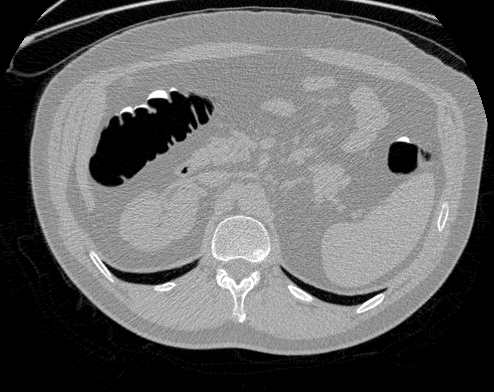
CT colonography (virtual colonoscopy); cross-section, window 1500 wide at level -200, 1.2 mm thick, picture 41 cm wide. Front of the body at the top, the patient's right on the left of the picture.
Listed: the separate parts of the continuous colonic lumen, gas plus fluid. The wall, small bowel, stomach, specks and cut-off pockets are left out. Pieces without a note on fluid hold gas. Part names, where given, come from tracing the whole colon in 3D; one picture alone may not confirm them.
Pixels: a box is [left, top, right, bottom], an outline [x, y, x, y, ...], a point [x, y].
The fluid lies against the front wall of the bowel, so the patient is prone (lying on the front).
The slice lies about 11 cm above the iliac crests. Colon lumen: 2 pieces.
| Part | Side | Place | Width | Content |
| --- | --- | --- | --- | --- |
| hepatic flexure | on the patient's right | outline [171, 89, 185, 98, 197, 96, 209, 102, 211, 113, 203, 106, 207, 120, 199, 121, 191, 102, 196, 127, 188, 122, 190, 131, 182, 140, 171, 134, 172, 143, 166, 142, 165, 151, 147, 159, 130, 177, 120, 174, 121, 183, 107, 185, 97, 181, 91, 174, 90, 160, 111, 119, 117, 117, 121, 126, 125, 122, 121, 111, 142, 104, 148, 114, 155, 114, 157, 109, 148, 103, 148, 96, 163, 91, 170, 104] | 4.1 cm | 5% of it is fluid, tagged bright, near 1160 HU, up to 8 mm deep, fluid at [148, 90, 167, 99] and [121, 107, 135, 113] |
| descending colon | on the patient's left | [388, 137, 416, 172] | 2.3 cm | about 10% fluid, contrast-tagged, about 870 HU, up to 6 mm deep, fluid at [397, 137, 409, 143] |
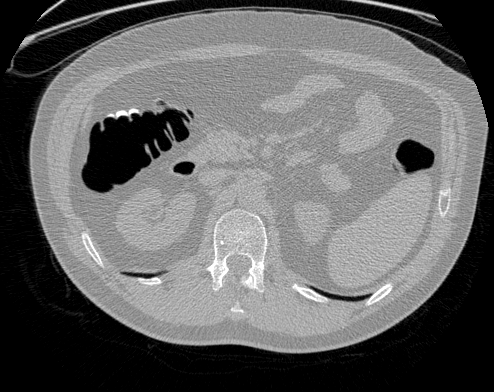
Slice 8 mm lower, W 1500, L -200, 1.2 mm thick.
2 separate pieces of colon lumen.
| Part | Side | Place | Width | Content |
| --- | --- | --- | --- | --- |
| hepatic flexure running into the ascending colon | on the patient's right | outline [131, 109, 138, 110, 139, 117, 145, 112, 156, 116, 166, 110, 176, 110, 188, 120, 180, 117, 188, 134, 178, 141, 166, 120, 169, 134, 165, 128, 162, 130, 171, 145, 168, 149, 161, 149, 154, 137, 153, 144, 159, 154, 154, 157, 145, 142, 143, 148, 150, 159, 147, 165, 124, 182, 111, 183, 106, 191, 90, 188, 82, 173, 90, 152, 92, 128, 98, 123, 102, 132, 109, 114] | 4.4 cm | about 5% fluid, contrast-tagged, about 710 HU, up to 9 mm deep, fluid at [108, 109, 139, 119] |
| descending colon | on the patient's left | [396, 140, 433, 171] | 2.1 cm | gas |
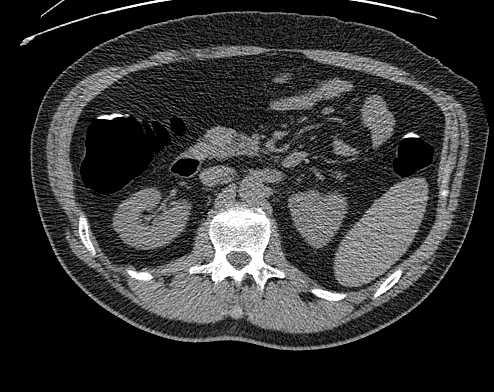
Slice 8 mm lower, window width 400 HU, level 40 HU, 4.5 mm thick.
The open lumen of the colon shows in 5 places.
| Part | Side | Place | Width | Content |
| --- | --- | --- | --- | --- |
| hepatic flexure running into the ascending colon | on the patient's right | [82, 114, 152, 191] | 4.2 cm | a little fluid, contrast-tagged, about 470 HU, up to 8 mm deep, fluid at [98, 114, 122, 122] |
| hepatic flexure | on the patient's right | [148, 128, 157, 147] | 0.4 cm | gas |
| hepatic flexure | on the patient's right | [157, 127, 167, 141] | 0.7 cm | gas |
| descending colon | on the patient's left | [395, 161, 409, 174] | 0.7 cm | gas |
| descending colon | on the patient's left | [399, 138, 431, 167] | 2.1 cm | gas-filled; some tagged residue lies along the wall |